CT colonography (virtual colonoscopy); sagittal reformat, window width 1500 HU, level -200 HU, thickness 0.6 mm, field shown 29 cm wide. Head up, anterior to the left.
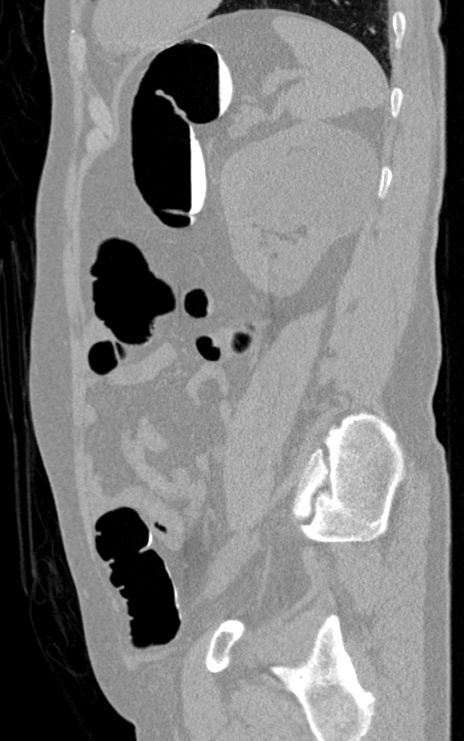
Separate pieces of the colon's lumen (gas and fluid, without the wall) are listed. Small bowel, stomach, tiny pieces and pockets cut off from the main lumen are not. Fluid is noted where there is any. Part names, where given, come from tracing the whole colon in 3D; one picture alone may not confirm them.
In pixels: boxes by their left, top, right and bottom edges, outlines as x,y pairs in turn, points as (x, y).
The fluid lies against the back wall of the bowel, so the patient is supine (lying on the back).
The plane lies 6 cm left of the midline. 3 separate pieces of colon lumen.
1. Colonic loop: outline (112,239,134,245,150,273,168,286,174,301,171,310,150,320,149,335,139,343,121,341,96,314,93,284,98,277,91,271,101,245); 4.0 cm wide.
2. Colonic loop: outline (123,507,136,512,147,529,146,544,138,553,155,552,171,583,179,624,166,642,134,644,134,616,129,613,128,598,120,592,125,586,115,586,111,581,110,565,115,559,105,560,97,550,96,537,102,535,96,529,97,521,107,512); 2.9 cm wide; gas-filled; some tagged residue lies along the wall.
3. Colonic loop: (l=132, t=44, r=232, b=226); 4.3 cm wide; fluid fills about 15%, tagged (850 HU), up to 11 mm deep, fluid at (l=216, t=54, r=232, b=113) and (l=188, t=127, r=205, b=220).